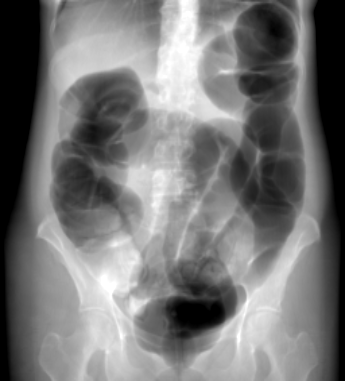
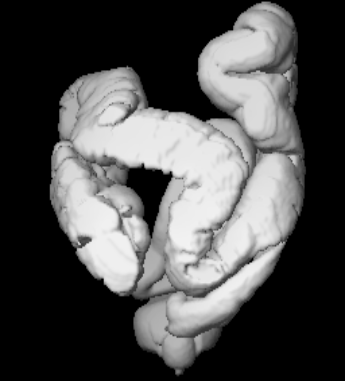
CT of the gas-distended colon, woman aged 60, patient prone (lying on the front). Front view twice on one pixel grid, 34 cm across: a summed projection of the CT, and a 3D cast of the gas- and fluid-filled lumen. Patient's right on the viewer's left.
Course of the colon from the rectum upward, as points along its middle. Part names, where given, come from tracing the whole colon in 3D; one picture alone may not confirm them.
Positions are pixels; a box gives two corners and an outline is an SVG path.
Rectum: (x=178, y=370), (x=167, y=340), (x=187, y=314), (x=191, y=295).
Rectosigmoid region: (x=191, y=295), (x=165, y=278), (x=147, y=270).
Sigmoid colon: (x=147, y=270), (x=166, y=239), (x=180, y=206), (x=198, y=170), (x=211, y=137), (x=240, y=146), (x=237, y=185), (x=215, y=218), (x=199, y=249), (x=217, y=284), (x=217, y=313), (x=182, y=307), (x=200, y=314), (x=232, y=296), (x=259, y=269).
Sigmoid-descending junction: (x=259, y=269), (x=269, y=242), (x=270, y=213), (x=262, y=202).
Descending colon: (x=262, y=202), (x=250, y=169), (x=261, y=132), (x=269, y=103), (x=270, y=79), (x=268, y=82), (x=269, y=50), (x=268, y=39).
Left colic (splenic) flexure: (x=268, y=39), (x=266, y=26), (x=262, y=50).
Transverse colon: (x=262, y=50), (x=226, y=53), (x=213, y=82), (x=249, y=94), (x=272, y=124), (x=282, y=148), (x=283, y=178), (x=271, y=198), (x=249, y=228), (x=227, y=262), (x=195, y=272), (x=192, y=234), (x=205, y=199), (x=201, y=164), (x=172, y=140), (x=131, y=143), (x=101, y=131), (x=116, y=105).
Hepatic flexure: (x=116, y=105), (x=103, y=92), (x=83, y=118).
Ascending colon: (x=83, y=118), (x=100, y=153), (x=88, y=184), (x=70, y=174), (x=84, y=203), (x=88, y=210).
Upper cecum or lowest ascending colon: (x=88, y=210), (x=92, y=225).
Cecum: (x=92, y=225), (x=114, y=257), (x=120, y=264).
Centerline length 220 cm. It holds 3,260 mL of gas and 250 mL of fluid. Most fluid lies in the transverse colon (120 mL). The lumen is widest in the rectum (5.5 cm). Above the iliac crests, the splenic flexure rises 18 cm and the hepatic flexure 11 cm. The transverse colon dips 7 cm below the iliac crests. A sigmoid loop reaches 7 cm above the iliac crests.